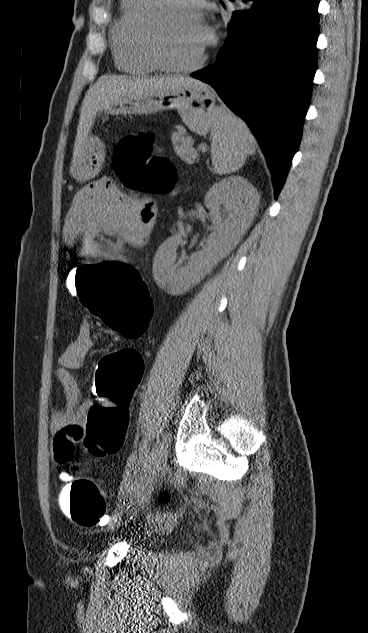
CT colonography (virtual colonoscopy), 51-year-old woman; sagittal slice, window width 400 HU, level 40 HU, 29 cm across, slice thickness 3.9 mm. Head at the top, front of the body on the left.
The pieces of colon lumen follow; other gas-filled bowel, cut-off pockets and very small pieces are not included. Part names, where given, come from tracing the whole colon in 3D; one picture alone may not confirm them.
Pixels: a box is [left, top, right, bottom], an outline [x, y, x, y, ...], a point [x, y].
Patient prone: fluid settles along the front wall.
The plane lies 4 cm left of the midline. The open lumen of the colon shows in 6 places.
1. Sigmoid colon: [60, 480, 104, 524]; 2.7 cm wide; fluid fills about 20%, tagged bright, near 1010 HU, up to 11 mm deep, fluid at [60, 482, 73, 517].
2. Transverse colon: [67, 263, 151, 337]; 4.3 cm wide; fluid fills about 5%, tagged (960 HU), up to 10 mm deep, fluid at [67, 268, 79, 296].
3. Sigmoid colon: [86, 440, 102, 454]; 0.4 cm wide; gas only.
4. Sigmoid colon: [87, 406, 127, 453]; 2.6 cm wide; gas only.
5. Junction of the sigmoid and descending colon: [93, 349, 142, 399]; 3.2 cm wide; a trace of fluid.
6. Transverse colon near the left colic (splenic) flexure: outline [129, 138, 144, 141, 147, 149, 145, 166, 147, 167, 152, 159, 161, 159, 171, 167, 173, 179, 167, 187, 160, 190, 159, 188, 132, 185, 119, 173, 115, 161, 117, 149, 124, 140]; 2.3 cm wide; gas only.